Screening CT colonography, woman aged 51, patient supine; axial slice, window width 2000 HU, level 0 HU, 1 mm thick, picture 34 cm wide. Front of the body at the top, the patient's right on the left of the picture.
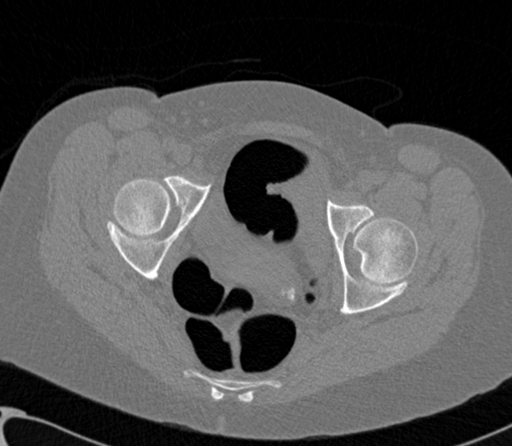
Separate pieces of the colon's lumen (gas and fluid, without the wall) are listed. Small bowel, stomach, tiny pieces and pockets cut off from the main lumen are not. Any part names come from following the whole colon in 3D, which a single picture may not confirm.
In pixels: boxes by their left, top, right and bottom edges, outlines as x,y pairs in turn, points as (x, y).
Level: about 12 cm below the top of the iliac crests. Colon lumen: 5 pieces.
Colon, on the patient's right, at (l=173, t=259, r=223, b=314): 2.7 cm wide, no fluid. Colon at outline (190,318,209,322,218,330,222,341,228,344,231,367,215,370,202,362,186,330,186,323): 1.9 cm wide, gas only. Colon, near the midline, at outline (233,289,243,290,250,295,252,300,250,307,244,310,240,306,235,306,227,308,217,314): 1.2 cm wide, gas-filled, no fluid. Colon, near the midline, at (l=224, t=140, r=305, b=240): 2.8 cm wide, gas only. Colon, near the midline, at (l=240, t=315, r=295, b=371): 3.2 cm wide, no fluid.
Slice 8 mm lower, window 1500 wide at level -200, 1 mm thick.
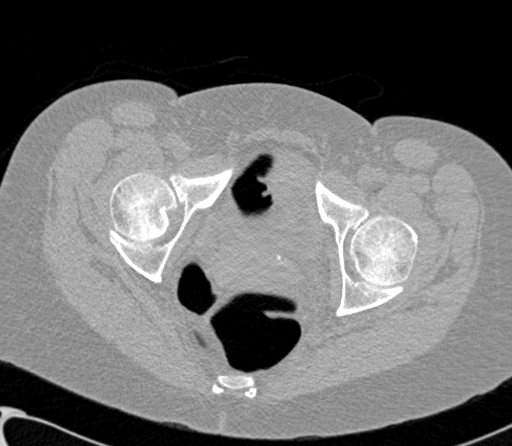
3 separate pieces of colon lumen.
Colon, on the patient's right, at (l=178, t=265, r=213, b=313): 2.1 cm wide, gas-filled, no fluid. Colon, near the midline, at (l=211, t=294, r=300, b=371): 3.7 cm wide, gas only. Colon, near the midline, at outline (261,156,270,160,269,166,265,168,263,174,256,174,255,178,265,186,265,189,261,191,260,195,263,198,269,196,270,204,259,211,257,209,245,211,235,199,232,188,244,172,255,161,259,160): 1.9 cm wide, gas only.
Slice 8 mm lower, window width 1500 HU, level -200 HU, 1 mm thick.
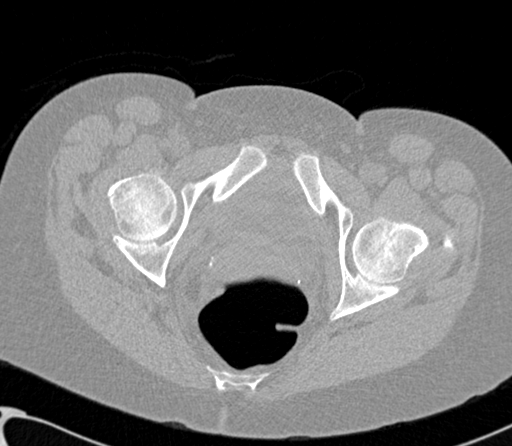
Colon lumen: one piece.
Colon, across the midline, at (l=199, t=281, r=307, b=368): 4.6 cm wide, filled with gas.